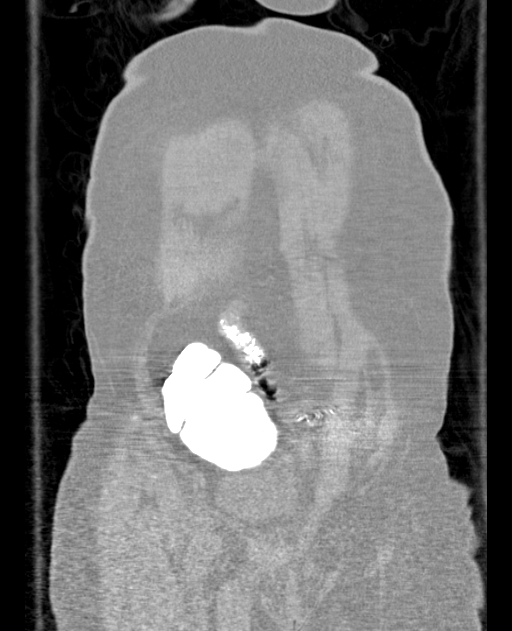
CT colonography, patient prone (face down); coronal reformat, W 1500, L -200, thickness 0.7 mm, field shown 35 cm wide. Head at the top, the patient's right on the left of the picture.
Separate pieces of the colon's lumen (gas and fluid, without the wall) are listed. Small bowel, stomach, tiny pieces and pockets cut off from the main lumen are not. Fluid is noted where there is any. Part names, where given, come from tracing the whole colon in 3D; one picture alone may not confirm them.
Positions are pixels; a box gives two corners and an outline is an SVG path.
The open lumen of the colon shows in one place.
1. Cecum, on the patient's right: x1=164 y1=342 x2=278 y2=470; 5.8 cm wide; fluid-filled, almost no gas, tagged (1110 HU).